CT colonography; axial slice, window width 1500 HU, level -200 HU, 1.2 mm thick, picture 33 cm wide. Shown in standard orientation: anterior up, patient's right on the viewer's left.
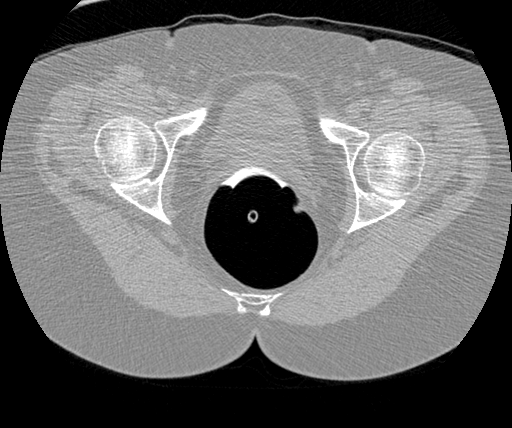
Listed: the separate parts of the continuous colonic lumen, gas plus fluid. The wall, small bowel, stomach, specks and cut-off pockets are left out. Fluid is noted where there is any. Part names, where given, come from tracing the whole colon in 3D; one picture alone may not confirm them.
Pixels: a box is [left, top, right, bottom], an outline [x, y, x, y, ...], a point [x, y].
Patient prone: fluid settles along the front wall.
Level: about 12 cm below the iliac crests. The open lumen of the colon shows in one place.
1. Rectum, across the midline: [205, 166, 317, 288]; 5.9 cm wide; 5% of it is fluid, contrast-tagged, about 640 HU, fluid at [221, 166, 287, 188].